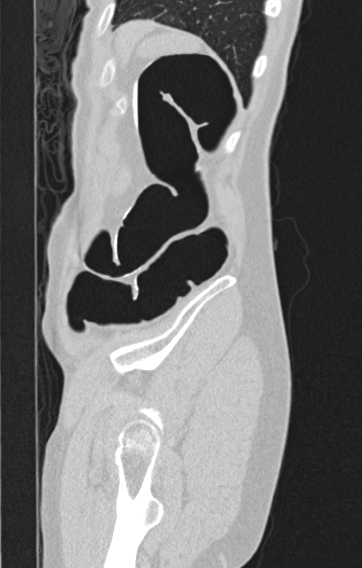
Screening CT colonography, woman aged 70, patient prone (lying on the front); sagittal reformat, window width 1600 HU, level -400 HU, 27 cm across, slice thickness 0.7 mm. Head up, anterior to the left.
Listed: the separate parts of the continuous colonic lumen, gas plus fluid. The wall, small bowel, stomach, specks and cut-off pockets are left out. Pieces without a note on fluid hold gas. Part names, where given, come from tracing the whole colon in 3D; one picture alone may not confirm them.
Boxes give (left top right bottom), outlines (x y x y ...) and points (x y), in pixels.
The plane lies 10 cm left of the midline. 2 separate pieces of colon lumen.
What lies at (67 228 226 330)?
Descending colon near the sigmoid colon, 3.4 cm wide, gas, with bright residue at its wall.
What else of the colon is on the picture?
Splenic flexure running into the transverse colon, outline (191 54 215 61 227 77 235 103 234 114 216 146 207 150 201 145 198 129 209 123 196 123 169 92 158 92 187 124 197 154 193 170 206 196 206 216 197 225 171 235 130 272 111 276 95 271 87 265 85 257 102 232 109 236 111 261 116 266 121 264 119 231 144 190 159 184 172 196 178 195 174 186 160 179 147 164 138 106 134 108 133 98 134 92 138 93 141 74 154 61), 4.2 cm wide, under 5% fluid, tagged bright, near 860 HU, up to 4 mm deep, fluid at (133 91 137 108).